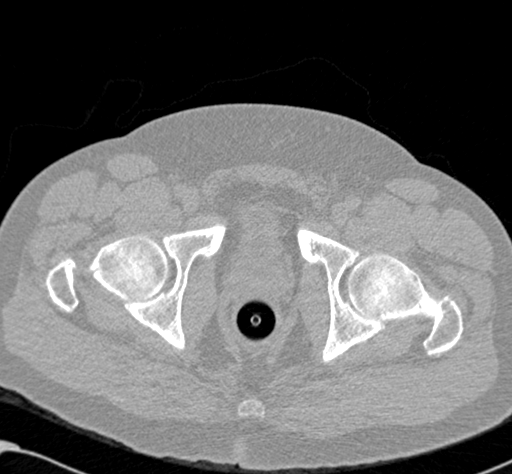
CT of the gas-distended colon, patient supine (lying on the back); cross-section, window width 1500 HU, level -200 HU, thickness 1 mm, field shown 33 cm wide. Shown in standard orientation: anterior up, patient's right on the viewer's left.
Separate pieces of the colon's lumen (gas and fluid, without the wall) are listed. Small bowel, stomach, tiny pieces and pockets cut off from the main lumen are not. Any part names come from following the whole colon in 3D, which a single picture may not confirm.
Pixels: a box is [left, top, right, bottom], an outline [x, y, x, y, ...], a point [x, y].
Level: about 14 cm below the iliac crests. The open lumen of the colon shows in one place.
1. Rectum, near the midline: [237, 303, 274, 338]; 2.3 cm wide; filled with gas.